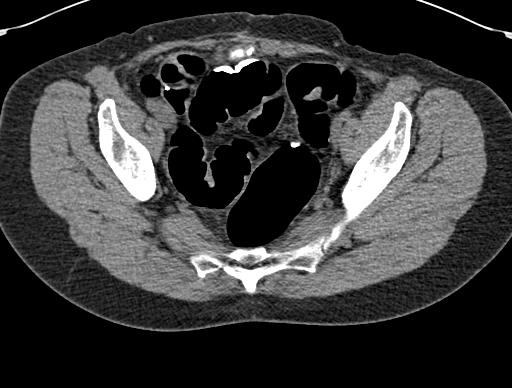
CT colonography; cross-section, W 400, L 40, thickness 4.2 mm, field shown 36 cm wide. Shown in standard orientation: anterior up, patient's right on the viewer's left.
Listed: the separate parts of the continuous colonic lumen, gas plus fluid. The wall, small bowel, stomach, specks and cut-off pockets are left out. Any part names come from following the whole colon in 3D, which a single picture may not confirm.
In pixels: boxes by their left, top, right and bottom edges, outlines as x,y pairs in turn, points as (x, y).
Patient prone (lying on the front): fluid settles along the front wall.
Level: about 10 cm below the top of the iliac crests. The open lumen of the colon shows in 6 places.
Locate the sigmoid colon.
On the patient's right, outline (181,130,187,130,198,138,202,151,198,161,205,165,201,182,208,190,212,190,217,183,212,166,219,159,217,152,224,147,233,148,237,143,245,147,248,170,241,175,241,186,227,203,221,206,197,204,177,187,169,160,172,151,185,146,182,142,173,142), 2.2 cm wide, filled with gas; near the midline, outline (245,61,261,62,267,79,272,67,277,70,279,78,276,86,239,114,232,114,229,107,224,106,222,109,226,117,213,120,212,129,206,131,198,128,191,119,191,109,203,80,216,68,234,68), 3.0 cm wide, 5% of it is fluid, contrast-tagged, about 1170 HU, fluid at (l=215, t=61, r=251, b=74); sigmoid colon near the rectum, near the midline, outline (287,147,298,148,312,160,317,176,314,190,267,240,235,242,228,231,232,210,256,170), 4.0 cm wide, no fluid; on the patient's left, outline (302,65,333,67,342,81,346,74,349,75,353,80,349,98,342,101,342,94,339,90,335,91,331,97,328,97,325,94,325,86,321,83,315,84,297,99,293,98,288,87,288,77,293,70), 1.8 cm wide, gas only; on the patient's left, (l=298, t=102, r=323, b=113), 0.7 cm wide, filled with gas; on the patient's left, (l=301, t=115, r=327, b=145), 1.6 cm wide, filled with gas.